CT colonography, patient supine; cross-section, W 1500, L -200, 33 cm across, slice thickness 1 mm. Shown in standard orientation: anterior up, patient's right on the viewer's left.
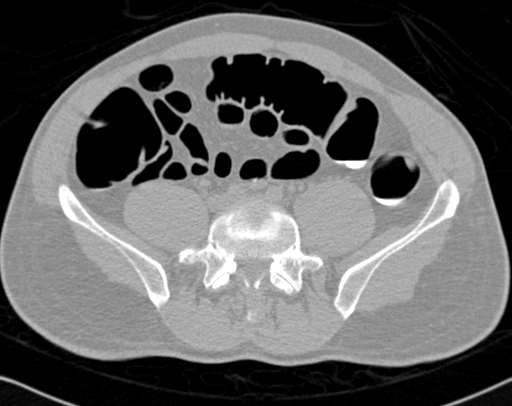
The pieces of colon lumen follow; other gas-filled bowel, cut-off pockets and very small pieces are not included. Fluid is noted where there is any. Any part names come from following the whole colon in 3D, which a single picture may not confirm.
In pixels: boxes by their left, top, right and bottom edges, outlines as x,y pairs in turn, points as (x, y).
Height: about 2 cm below the iliac crests. The open lumen of the colon shows in 4 places.
Ascending colon, on the patient's right, at (l=76, t=88, r=160, b=187): 3.4 cm wide. Transverse colon, near the midline, at outline (255,54,265,58,265,65,273,58,282,67,289,60,304,63,319,71,323,84,337,83,341,87,345,99,322,136,304,124,283,121,285,111,275,110,273,102,265,104,263,95,250,108,245,106,243,95,240,101,225,97,222,90,219,96,214,94,214,99,207,96,207,87,215,76,212,64,216,59,223,57,231,65,237,55): 3.2 cm wide. Transverse colon, on the patient's left, at outline (359,98,372,103,377,112,377,121,366,162,359,167,350,167,335,162,328,153,327,147,331,137,348,119,348,114,358,107): 2.5 cm wide, fluid fills about 10%, contrast-tagged, about 770 HU, up to 6 mm deep, fluid at (l=335, t=159, r=366, b=167). Junction of the sigmoid and descending colon, on the patient's left, at (l=371, t=157, r=418, b=197): 2.1 cm wide, gas, with bright residue at its wall.